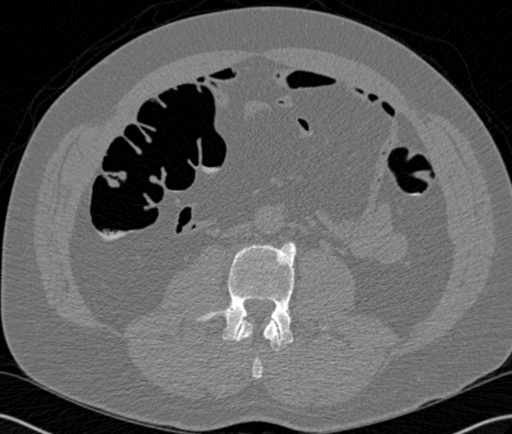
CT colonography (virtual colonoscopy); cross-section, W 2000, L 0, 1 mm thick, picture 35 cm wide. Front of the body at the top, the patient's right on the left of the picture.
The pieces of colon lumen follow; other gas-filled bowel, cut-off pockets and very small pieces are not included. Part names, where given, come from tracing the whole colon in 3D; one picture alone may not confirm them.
Boxes give (left top right bottom), outlines (x y x y ...) and points (x y), in pixels.
Position: supine (face up), as the fluid layers on the posterior side.
The slice lies about 4 cm above the top of the iliac crests. 2 separate pieces of colon lumen.
| Part | Side | Place | Width | Content |
| --- | --- | --- | --- | --- |
| stretch from the ascending colon to the cecum | on the patient's right | outline (185 84 199 93 205 87 212 96 212 126 225 146 219 169 209 173 199 167 199 136 197 164 186 159 194 170 192 182 169 188 162 165 160 178 148 176 161 187 161 198 156 202 142 193 147 203 142 208 156 208 155 219 137 232 103 238 92 220 93 185 98 176 110 188 127 179 123 169 103 168 110 145 121 137 141 155 126 128 134 125 151 143 142 127 157 129 138 120 140 108 150 101 165 109 159 95) | 3.4 cm | fluid fills about 5%, tagged (270 HU), up to 8 mm deep, fluid at (199 165 219 173) and (97 228 136 239) |
| descending colon | on the patient's left | outline (398 148 406 149 407 152 404 158 406 161 420 155 430 166 430 168 414 170 408 174 415 179 426 183 425 188 420 192 418 190 409 192 403 189 397 180 395 172 389 166 388 159 392 151) | 1.2 cm | gas-filled, no fluid |
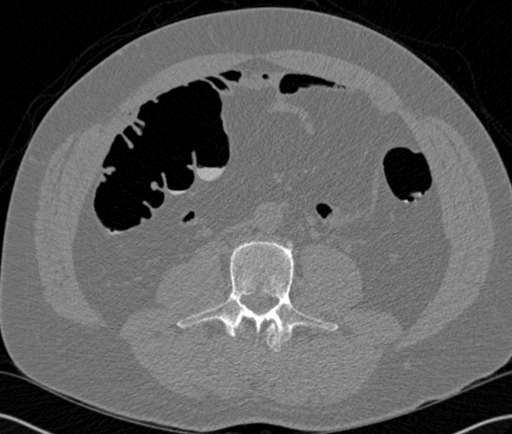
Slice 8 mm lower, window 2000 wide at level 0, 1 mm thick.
2 separate pieces of colon lumen.
| Part | Side | Place | Width | Content |
| --- | --- | --- | --- | --- |
| stretch from the ascending colon to the cecum | on the patient's right | outline (196 81 208 83 220 100 228 147 223 171 213 179 200 177 193 149 185 165 193 175 189 186 169 188 161 171 162 186 152 180 149 187 162 192 162 202 154 207 143 199 150 216 112 233 98 216 95 198 107 180 104 174 116 170 103 166 115 138 120 135 133 149 124 130 130 126 142 135 141 106) | 4.4 cm | a little fluid, tagged bright, near 370 HU, up to 11 mm deep, fluid at (198 165 224 180) |
| descending colon | on the patient's left | (383 148 431 200) | 2.8 cm | gas-filled, no fluid |
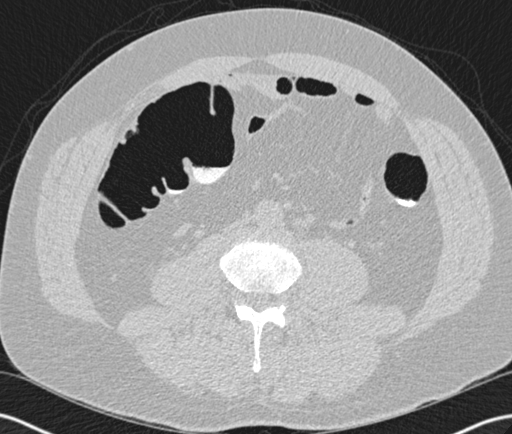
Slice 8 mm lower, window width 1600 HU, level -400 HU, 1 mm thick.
3 separate pieces of colon lumen.
| Part | Side | Place | Width | Content |
| --- | --- | --- | --- | --- |
| stretch from the ascending colon to the cecum | on the patient's right | outline (198 82 209 86 208 112 212 116 216 114 215 86 224 88 231 98 233 149 228 169 214 181 201 183 194 177 193 162 188 156 182 157 186 186 171 188 161 176 164 192 155 185 150 187 151 194 158 198 156 205 142 206 144 215 131 219 98 189 114 151 119 143 126 143 128 131 132 135 139 132 138 118 146 107 168 93) | 4.4 cm | about 5% fluid, tagged (360 HU), up to 13 mm deep, fluid at (193 165 228 183) |
| ascending colon | on the patient's right | outline (101 203 109 207 114 213 121 218 124 222 123 224 120 226 113 227 107 224 103 220 100 213) | 0.9 cm | no fluid |
| descending colon | on the patient's left | (385 153 426 205) | 2.8 cm | 10% of it is fluid, tagged (810 HU), up to 7 mm deep, fluid at (396 196 415 205) |